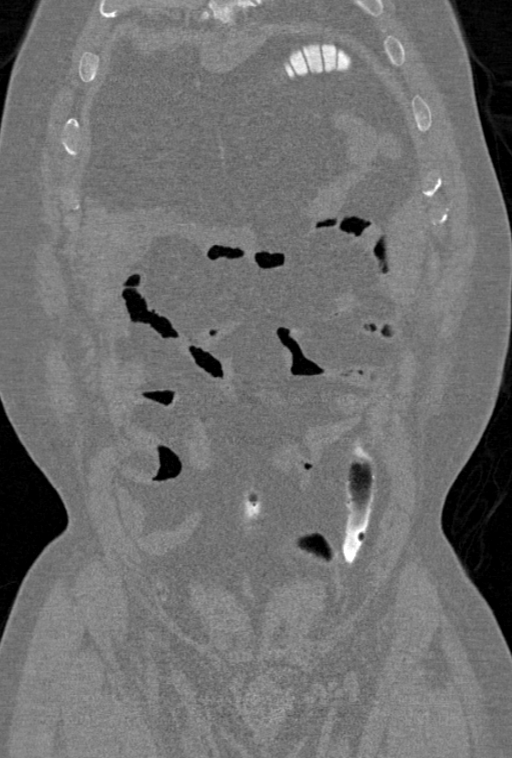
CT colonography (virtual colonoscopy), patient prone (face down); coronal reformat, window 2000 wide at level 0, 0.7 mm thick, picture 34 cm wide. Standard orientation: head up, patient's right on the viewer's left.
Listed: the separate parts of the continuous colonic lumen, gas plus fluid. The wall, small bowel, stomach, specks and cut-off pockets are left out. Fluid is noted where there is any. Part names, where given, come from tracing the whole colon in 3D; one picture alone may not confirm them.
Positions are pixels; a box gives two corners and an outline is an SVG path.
The open lumen of the colon shows in 3 places.
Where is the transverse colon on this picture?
On the patient's left, x1=285 y1=45 x2=350 y2=75, 1.7 cm wide, fluid-filled, almost no gas, tagged (730 HU).
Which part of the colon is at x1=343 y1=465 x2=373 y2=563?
Sigmoid colon, 1.8 cm wide, part gas, part fluid.
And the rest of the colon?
Sigmoid colon, on the patient's left, x1=301 y1=534 x2=328 y2=556, 1.0 cm wide.